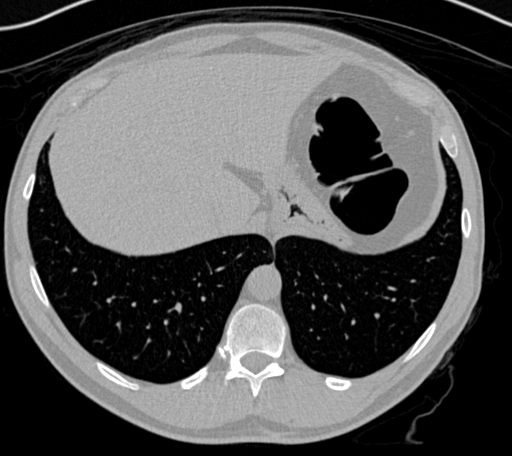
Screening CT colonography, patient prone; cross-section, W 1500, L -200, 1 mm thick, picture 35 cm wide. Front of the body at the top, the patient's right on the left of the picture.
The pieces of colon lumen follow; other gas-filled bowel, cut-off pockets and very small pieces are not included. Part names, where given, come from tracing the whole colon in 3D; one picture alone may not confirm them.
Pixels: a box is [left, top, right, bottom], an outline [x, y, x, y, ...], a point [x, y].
The slice lies about 17 cm above the top of the iliac crests. The open lumen of the colon shows in 2 places.
1. Splenic flexure running into the transverse colon, on the patient's left: outline [339, 98, 355, 101, 378, 131, 374, 141, 379, 143, 381, 151, 369, 159, 386, 154, 391, 165, 326, 184, 318, 178, 321, 173, 310, 158, 310, 142, 324, 130, 316, 120, 317, 111, 326, 101, 335, 102]; 3.8 cm wide; gas only.
2. Splenic flexure, on the patient's left: outline [393, 169, 405, 174, 407, 186, 395, 205, 391, 219, 383, 228, 373, 233, 357, 232, 335, 214, 330, 204, 331, 198, 338, 198, 341, 203, 354, 186, 353, 183, 348, 186, 346, 184]; 3.4 cm wide; gas-filled, no fluid.